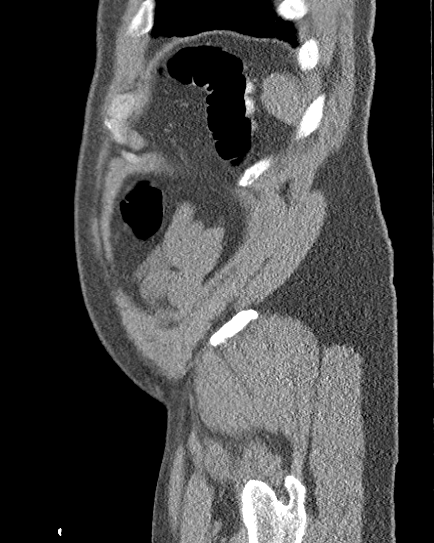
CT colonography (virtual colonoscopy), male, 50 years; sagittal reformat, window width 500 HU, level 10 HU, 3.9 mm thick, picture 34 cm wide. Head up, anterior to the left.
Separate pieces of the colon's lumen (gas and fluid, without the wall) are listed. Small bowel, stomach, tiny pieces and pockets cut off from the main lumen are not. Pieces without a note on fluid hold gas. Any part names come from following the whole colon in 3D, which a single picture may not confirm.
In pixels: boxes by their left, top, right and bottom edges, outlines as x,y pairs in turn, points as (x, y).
Patient supine (lying on the back): fluid settles along the posterior wall.
The plane lies 13 cm left of the midline. The open lumen of the colon shows in 3 places.
| Part | Place | Width | Content |
| --- | --- | --- | --- |
| transverse colon | (l=123, t=187, r=160, b=235) | 2.5 cm | gas |
| splenic flexure | (l=172, t=49, r=192, b=82) | 1.5 cm | gas |
| descending colon running into the splenic flexure | outline (200,47,216,49,238,60,239,73,252,85,247,95,252,100,253,111,250,116,243,117,254,127,248,131,245,149,232,157,220,153,217,143,225,138,215,137,218,131,209,125,208,109,215,103,208,102,207,98,217,88,210,88,209,81,203,84,195,81,196,52) | 2.9 cm | 10% of it is fluid, near 160 HU, up to 9 mm deep, fluid at (l=243, t=78, r=253, b=116) and (l=249, t=122, r=254, b=129) |